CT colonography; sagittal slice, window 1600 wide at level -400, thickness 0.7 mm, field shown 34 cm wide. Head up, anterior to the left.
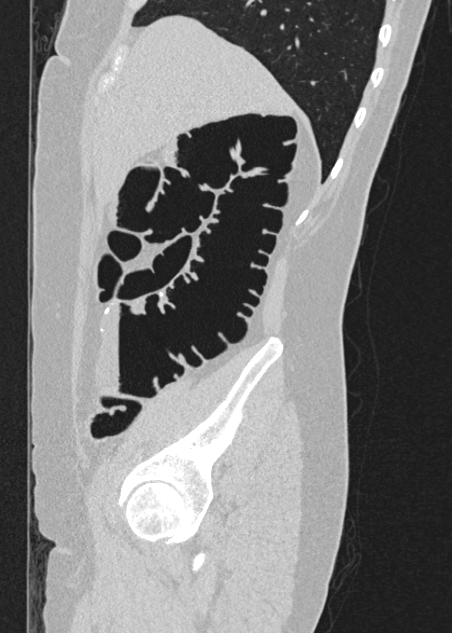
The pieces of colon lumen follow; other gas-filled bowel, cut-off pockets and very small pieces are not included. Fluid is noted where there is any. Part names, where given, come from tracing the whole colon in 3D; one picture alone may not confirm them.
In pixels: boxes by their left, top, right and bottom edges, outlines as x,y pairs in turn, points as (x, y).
Position: prone, as the fluid layers on the anterior side.
The plane lies 8 cm right of the midline. One piece of colon lumen.
1. Stretch from the transverse colon to the cecum: outline (246,114,289,116,296,132,281,142,295,145,290,169,276,180,286,184,286,200,280,206,261,204,279,210,281,224,277,232,261,229,275,236,270,252,257,250,267,257,265,265,249,263,266,277,261,293,247,289,258,299,256,305,242,303,251,314,235,313,245,322,244,334,230,342,218,331,226,346,210,358,191,344,201,360,197,366,167,348,183,372,174,372,175,380,162,387,154,375,150,397,104,389,95,368,106,308,124,302,131,314,146,315,146,299,156,294,161,314,166,304,175,309,167,289,180,275,186,284,191,282,186,274,199,279,191,261,205,261,197,252,199,236,219,222,214,217,221,213,219,196,234,191,231,183,238,176,264,176,269,169,242,169,246,161,238,137,228,148,236,172,222,187,197,184,214,195,208,216,198,216,195,230,181,227,163,242,147,241,150,227,135,231,117,224,127,176,137,167,159,171,144,206,150,212,159,193,165,194,164,182,171,184,166,167,191,176,177,164,178,137,191,138,194,128); 4.9 cm wide; fluid fills about 5%, not tagged, about 30 HU, up to 27 mm deep, fluid at (l=95, t=302, r=130, b=390).